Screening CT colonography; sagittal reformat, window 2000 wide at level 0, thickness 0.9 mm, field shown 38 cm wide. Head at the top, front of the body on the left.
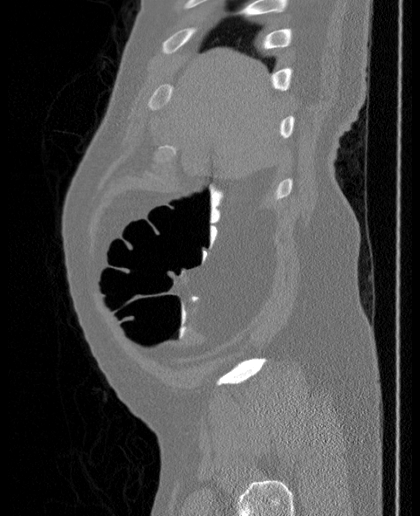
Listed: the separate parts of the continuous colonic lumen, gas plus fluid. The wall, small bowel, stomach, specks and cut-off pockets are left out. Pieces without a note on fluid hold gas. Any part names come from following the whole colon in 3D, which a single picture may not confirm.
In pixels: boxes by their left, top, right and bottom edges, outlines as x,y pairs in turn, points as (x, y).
The fluid lies against the back wall of the bowel, so the patient is supine.
The plane lies 15 cm right of the midline. One piece of colon lumen.
| Part | Place | Width | Content |
| --- | --- | --- | --- |
| ascending colon running into the cecum | outline (212,188,222,197,216,207,219,218,212,224,216,228,213,243,200,247,207,252,204,262,181,267,178,274,167,270,167,276,177,277,166,291,136,293,122,304,165,295,184,299,183,336,176,334,148,346,132,340,121,324,135,317,130,314,119,319,115,313,123,306,112,310,101,291,105,269,126,274,131,271,109,264,112,242,119,239,132,251,133,245,123,236,129,224,144,220,158,236,160,231,148,218,151,210,161,206,174,210,171,202) | 4.3 cm | fluid fills about 5%, tagged (990 HU), up to 14 mm deep, fluid at (l=208, t=188, r=222, b=245), (l=201, t=249, r=207, b=262) and (l=177, t=301, r=185, b=338) |